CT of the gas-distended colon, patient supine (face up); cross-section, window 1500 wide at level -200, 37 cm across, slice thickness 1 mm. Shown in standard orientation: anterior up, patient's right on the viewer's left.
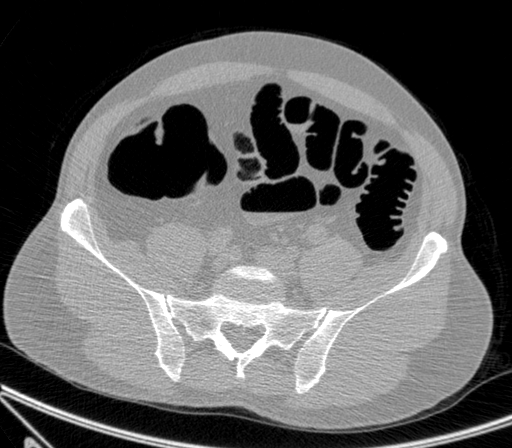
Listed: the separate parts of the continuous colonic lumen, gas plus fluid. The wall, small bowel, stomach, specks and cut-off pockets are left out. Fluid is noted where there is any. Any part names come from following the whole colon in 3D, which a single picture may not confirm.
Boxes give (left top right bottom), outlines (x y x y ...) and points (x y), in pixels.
The slice lies about 5 cm below the iliac crests. 2 separate pieces of colon lumen.
1. Cecum near the ascending colon, on the patient's right: (109 105 226 199); 4.1 cm wide; a trace of fluid.
2. Sigmoid colon near the descending colon, on the patient's left: outline (393 149 412 159 408 167 415 172 415 176 413 180 403 179 411 186 410 190 402 189 407 197 396 197 404 204 394 206 401 213 388 215 391 220 400 220 391 228 395 232 402 231 401 235 393 244 376 249 364 239 365 235 357 222 361 215 356 205 362 201 361 195 370 192 365 187 372 182 371 179 379 176 372 173 372 168 384 165 387 159 380 158); 2.2 cm wide.
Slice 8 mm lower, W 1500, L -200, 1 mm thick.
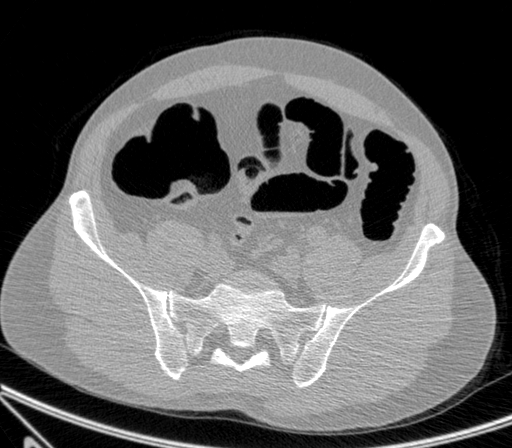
2 separate pieces of colon lumen.
1. Cecum near the ascending colon, on the patient's right: (112 104 230 197); 4.4 cm wide; a trace of fluid.
2. Sigmoid colon near the descending colon, on the patient's left: (361 130 413 239); 2.6 cm wide.
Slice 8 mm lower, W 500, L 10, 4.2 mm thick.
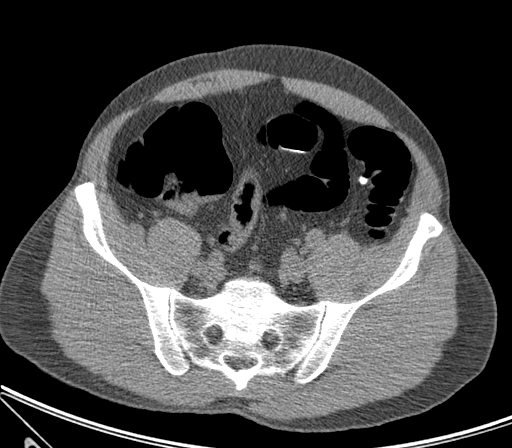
The open lumen of the colon shows in 4 places.
1. Cecum near the ascending colon, on the patient's right: (127 103 231 196); 4.4 cm wide; almost all gas.
2. Sigmoid colon, near the midline: (268 117 315 151); 2.2 cm wide.
3. Sigmoid colon near the descending colon, on the patient's left: outline (364 127 391 133 402 143 400 148 408 153 405 185 394 191 400 194 392 199 395 204 371 199 375 195 373 191 381 188 374 180 384 173 384 169 374 167 368 170 368 163 350 146 353 133); 2.6 cm wide.
4. Junction of the sigmoid and descending colon, on the patient's left: outline (371 206 391 210 380 213 382 216 387 217 389 220 380 225 376 225 374 223 370 224 368 221 368 216 376 215 376 212 370 208); 0.7 cm wide.